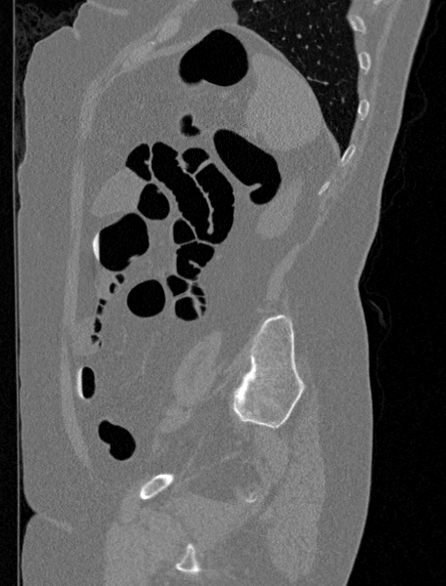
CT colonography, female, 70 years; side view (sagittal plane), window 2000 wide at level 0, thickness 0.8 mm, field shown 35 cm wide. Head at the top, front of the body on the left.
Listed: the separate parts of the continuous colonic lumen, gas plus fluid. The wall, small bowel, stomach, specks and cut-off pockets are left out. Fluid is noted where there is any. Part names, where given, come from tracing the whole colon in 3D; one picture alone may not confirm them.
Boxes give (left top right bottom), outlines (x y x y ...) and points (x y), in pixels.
Position: prone (lying on the front), as the fluid layers on the anterior side.
The plane lies 8 cm left of the midline. The open lumen of the colon shows in 7 places.
1. Colon: (77 367 93 396); 1.4 cm wide; fluid fills about 35%, tagged bright, near 600 HU, up to 6 mm deep, fluid at (77 367 84 396).
2. Colon: (93 213 148 270); 3.0 cm wide; about 5% fluid, tagged (720 HU), up to 6 mm deep, fluid at (93 232 100 258).
3. Colon: outline (104 421 114 426 119 426 130 434 134 443 134 448 128 457 123 459 116 458 110 452 111 445 104 441 99 434 99 426); 1.8 cm wide.
4. Colon: (127 280 164 316); 2.6 cm wide.
5. Colon: (180 30 247 85); 3.9 cm wide.
6. Colon: (182 116 198 134); 0.7 cm wide.
7. Colon: outline (220 130 231 131 240 136 275 161 280 180 269 200 262 203 254 202 250 195 262 184 258 181 244 183 222 160 214 141 215 134); 2.8 cm wide.